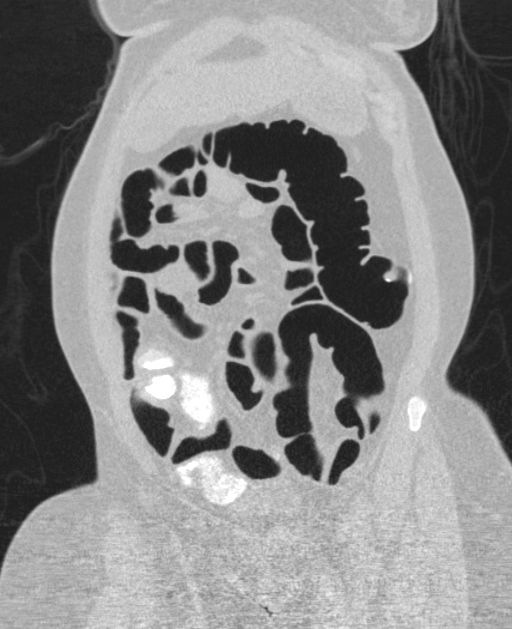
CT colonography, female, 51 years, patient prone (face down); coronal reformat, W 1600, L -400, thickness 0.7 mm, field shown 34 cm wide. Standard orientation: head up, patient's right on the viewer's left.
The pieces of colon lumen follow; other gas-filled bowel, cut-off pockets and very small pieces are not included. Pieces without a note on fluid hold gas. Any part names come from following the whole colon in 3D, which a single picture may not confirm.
Boxes give (left top right bottom), outlines (x y x y ...) and points (x y), in pixels.
7 separate pieces of colon lumen.
| Part | Side | Place | Width | Content |
| --- | --- | --- | --- | --- |
| cecum | on the patient's right | (136 350 172 368) | 1.2 cm | filled with fluid, tagged (480 HU) |
| cecum | on the patient's right | (146 375 174 398) | 1.5 cm | fluid-filled, almost no gas, contrast-tagged, about 1460 HU |
| transverse colon | on the patient's left | outline (294 120 303 123 303 135 311 128 334 141 345 158 338 175 351 177 363 190 353 199 365 202 368 218 359 228 368 235 368 243 357 246 368 250 359 265 373 256 388 260 381 277 387 283 401 280 406 288 401 311 387 326 357 319 325 293 319 281 325 267 318 264 319 246 311 236 315 220 298 209 284 168 275 179 259 180 234 172 230 151 224 166 214 160 216 134 223 129 242 123 268 129 272 122) | 3.8 cm | gas |
| sigmoid colon | near the midline | (255 334 273 375) | 1.2 cm | gas |
| sigmoid colon | on the patient's left | outline (315 304 331 308 363 329 380 365 380 390 350 398 361 423 361 438 357 424 347 427 336 414 337 405 350 394 345 388 345 376 333 360 335 347 323 346 314 331 308 335 310 360 304 385 309 429 289 436 279 433 279 410 274 398 294 386 287 373 291 358 284 349 280 323 293 310) | 2.7 cm | gas |
| sigmoid colon | on the patient's left | outline (304 434 310 436 313 444 312 448 315 450 316 464 320 467 318 479 316 479 310 471 308 473 301 472 293 463 291 463 286 453 285 449 288 444 297 439 298 436) | 1.7 cm | gas |
| sigmoid colon | on the patient's left | outline (351 440 358 444 358 451 356 457 349 465 344 467 340 471 334 483 330 482 329 479 332 466 339 449 342 443) | 1.2 cm | gas |